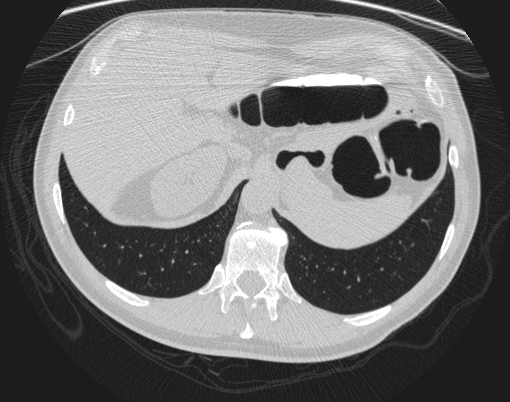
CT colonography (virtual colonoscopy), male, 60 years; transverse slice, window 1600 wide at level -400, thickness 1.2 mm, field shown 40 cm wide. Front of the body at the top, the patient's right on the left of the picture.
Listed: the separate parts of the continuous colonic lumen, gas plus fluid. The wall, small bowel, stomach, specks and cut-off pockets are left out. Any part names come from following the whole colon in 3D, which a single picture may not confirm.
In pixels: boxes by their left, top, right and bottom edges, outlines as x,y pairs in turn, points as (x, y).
Position: prone (lying on the front), as the fluid layers on the front side.
The slice lies about 15 cm above the iliac crests. Colon lumen: 4 pieces.
1. Transverse colon, near the midline: (l=241, t=95, r=259, b=124); 1.4 cm wide; gas-filled, no fluid.
2. Transverse colon, on the patient's left: (l=262, t=74, r=386, b=126); 3.7 cm wide; 20% of it is fluid, contrast-tagged, about 840 HU, up to 12 mm deep, fluid at (l=273, t=74, r=381, b=88).
3. Descending colon running into the left colic (splenic) flexure, on the patient's left: (l=332, t=136, r=389, b=197); 3.3 cm wide; no fluid.
4. Left colic (splenic) flexure, on the patient's left: (l=379, t=120, r=439, b=179); 3.2 cm wide; no fluid.
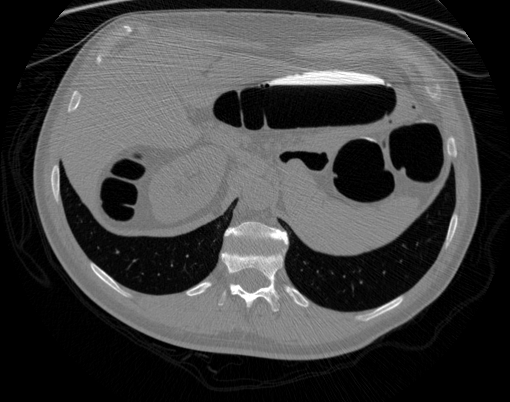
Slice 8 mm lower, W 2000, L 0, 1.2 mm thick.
5 separate pieces of colon lumen.
1. Hepatic flexure, on the patient's right: (l=101, t=178, r=136, b=220); 2.1 cm wide; filled with gas.
2. Hepatic flexure, on the patient's right: (l=111, t=160, r=144, b=179); 1.4 cm wide; gas-filled, no fluid.
3. Transverse colon, on the patient's left: (l=214, t=70, r=395, b=129); 4.3 cm wide; fluid fills about 20%, contrast-tagged, about 860 HU, up to 15 mm deep, fluid at (l=265, t=70, r=390, b=88).
4. Descending colon near the left colic (splenic) flexure, on the patient's left: (l=333, t=140, r=393, b=201); 3.7 cm wide; gas, with bright residue at its wall.
5. Left colic (splenic) flexure, on the patient's left: (l=390, t=124, r=442, b=181); 3.6 cm wide; filled with gas.
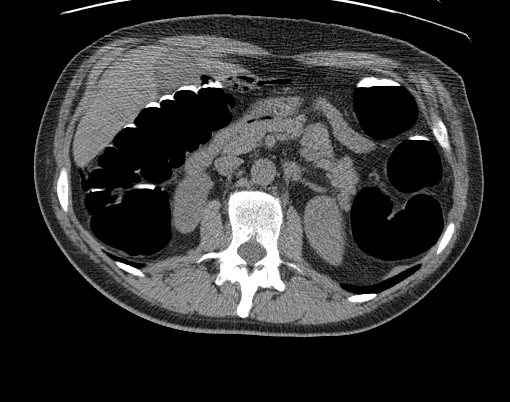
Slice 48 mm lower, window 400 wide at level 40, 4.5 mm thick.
Colon lumen: 6 pieces.
1. Hepatic flexure, on the patient's right: (l=88, t=193, r=106, b=210); 1.1 cm wide; gas-filled; some tagged residue lies along the wall.
2. Ascending colon near the hepatic flexure, on the patient's right: (l=91, t=190, r=169, b=254); 4.0 cm wide; no fluid.
3. Transverse colon running into the hepatic flexure, on the patient's right: outline (205,84,219,86,227,120,217,125,211,116,213,128,205,128,209,137,198,141,196,148,185,149,179,165,174,166,171,158,165,156,170,170,167,178,150,180,138,165,130,170,136,179,129,178,129,185,117,181,99,186,92,181,97,171,114,172,100,163,101,157,108,148,121,151,115,138,127,128,140,129,136,119,147,104,166,95,175,104,180,88); 4.2 cm wide; fluid fills about 5%, tagged bright, near 580 HU, fluid at (l=183, t=84, r=219, b=93) and (l=145, t=95, r=173, b=109).
4. Descending colon, on the patient's left: (l=352, t=192, r=442, b=258); 3.3 cm wide; gas-filled, no fluid.
5. Transverse colon, on the patient's left: (l=355, t=79, r=416, b=137); 3.9 cm wide; about 10% fluid, tagged bright, near 880 HU, up to 8 mm deep, fluid at (l=359, t=79, r=400, b=88).
6. Transverse colon, on the patient's left: (l=388, t=141, r=439, b=190); 3.3 cm wide; gas, with bright residue at its wall.